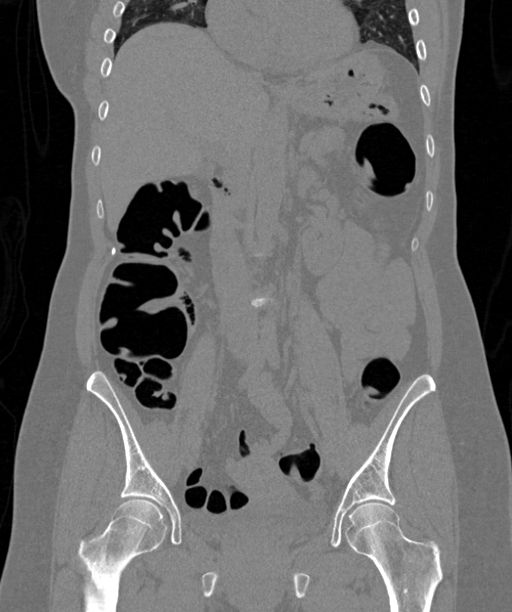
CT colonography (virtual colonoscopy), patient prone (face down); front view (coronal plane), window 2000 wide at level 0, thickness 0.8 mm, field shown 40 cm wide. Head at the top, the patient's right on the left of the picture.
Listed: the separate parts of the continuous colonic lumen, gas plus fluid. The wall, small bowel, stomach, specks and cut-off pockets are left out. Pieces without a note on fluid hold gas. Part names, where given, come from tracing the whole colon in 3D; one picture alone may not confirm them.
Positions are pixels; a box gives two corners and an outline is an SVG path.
7 separate pieces of colon lumen.
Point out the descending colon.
On the patient's left, x1=377 y1=245 x2=390 y2=256, 0.6 cm wide, fluid-filled, almost no gas, not tagged, about 40 HU.
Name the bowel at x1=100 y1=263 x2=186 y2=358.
Cecum near the ascending colon, 3.3 cm wide.
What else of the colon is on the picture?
Right colic (hepatic) flexure running into the ascending colon, on the patient's right, outline M165 181L174 185L184 183L189 197L200 204L190 226L182 228L180 212L175 209L171 220L179 233L175 236L164 226L161 233L171 239V244L166 248L155 242L152 246L156 253L166 255L122 252L126 246L118 240L117 232L136 193L147 184L162 192L161 183Z, 3.2 cm wide.
Right colic (hepatic) flexure, on the patient's right, x1=195 y1=213 x2=208 y2=229, 0.7 cm wide.
Sigmoid colon, on the patient's left, outline M311 444H313V449L319 458L318 466L311 478L306 480L302 477L294 461L291 462L287 473H285L281 469L279 463L281 458L289 455L301 456L302 453L311 448Z, 1.6 cm wide.
Left colic (splenic) flexure, on the patient's left, x1=356 y1=123 x2=414 y2=194, 3.3 cm wide.
Sigmoid-descending junction, on the patient's left, x1=362 y1=358 x2=399 y2=394, 2.3 cm wide.